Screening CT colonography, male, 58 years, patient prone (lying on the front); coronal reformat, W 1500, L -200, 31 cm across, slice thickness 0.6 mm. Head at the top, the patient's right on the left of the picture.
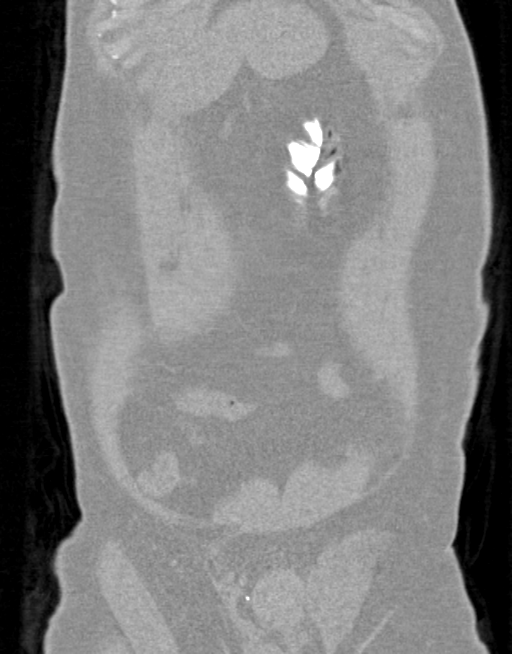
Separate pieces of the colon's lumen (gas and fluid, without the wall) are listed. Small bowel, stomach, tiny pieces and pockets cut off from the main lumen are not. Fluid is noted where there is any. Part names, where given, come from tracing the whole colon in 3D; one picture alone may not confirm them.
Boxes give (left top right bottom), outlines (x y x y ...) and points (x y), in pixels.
3 separate pieces of colon lumen.
Loop of colon, on the patient's left, at (286 170 306 201): 0.8 cm wide, fluid-filled, almost no gas, contrast-tagged, about 920 HU. Loop of colon, on the patient's left, at outline (315 119 318 126 314 130 310 140 311 157 308 165 308 174 305 175 293 167 288 145 290 142 297 142 298 140 308 144 310 140 304 128 304 124 305 122 314 121): 1.3 cm wide, filled with fluid, tagged (1260 HU). Loop of colon, on the patient's left, at outline (328 163 332 163 334 166 333 178 331 183 332 191 330 195 326 197 326 203 324 206 322 206 320 202 325 196 325 194 323 191 320 191 312 171 319 170): 1.1 cm wide, fluid-filled, almost no gas, tagged bright, near 1050 HU.